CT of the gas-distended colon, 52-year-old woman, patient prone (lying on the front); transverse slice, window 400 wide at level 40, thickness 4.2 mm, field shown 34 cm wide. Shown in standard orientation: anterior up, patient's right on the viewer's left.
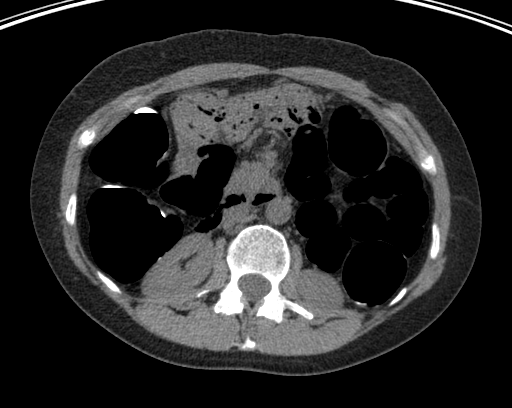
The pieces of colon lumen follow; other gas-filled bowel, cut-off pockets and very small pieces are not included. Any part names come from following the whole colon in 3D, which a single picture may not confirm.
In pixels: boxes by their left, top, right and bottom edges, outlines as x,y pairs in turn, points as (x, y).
The slice lies about 9 cm above the top of the iliac crests. 4 separate pieces of colon lumen.
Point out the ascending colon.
On the patient's right, outline (106,189,133,192,143,205,158,211,161,217,156,234,158,246,169,220,176,220,180,226,174,242,165,250,160,246,142,273,132,280,114,276,93,252,88,208,93,196), 4.3 cm wide, gas, with bright residue at its wall.
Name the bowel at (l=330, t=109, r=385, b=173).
Transverse colon, 3.1 cm wide, filled with gas.
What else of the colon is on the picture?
Transverse colon, on the patient's right, (l=91, t=114, r=166, b=178), 3.3 cm wide, gas, with bright residue at its wall.
Descending colon, on the patient's left, (l=344, t=242, r=404, b=301), 3.6 cm wide, no fluid.